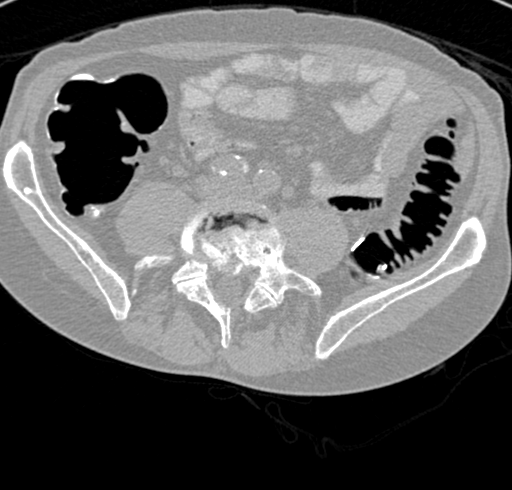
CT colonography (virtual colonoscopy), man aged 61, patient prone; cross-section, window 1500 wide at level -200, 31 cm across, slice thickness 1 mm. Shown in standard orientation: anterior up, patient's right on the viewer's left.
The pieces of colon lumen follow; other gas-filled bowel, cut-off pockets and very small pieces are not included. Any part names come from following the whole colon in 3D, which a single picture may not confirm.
In pixels: boxes by their left, top, right and bottom edges, outlines as x,y pairs in turn, points as (x, y).
The slice lies about 2 cm below the iliac crests. The open lumen of the colon shows in 4 places.
| Part | Side | Place | Width | Content |
| --- | --- | --- | --- | --- |
| ascending colon near the cecum | on the patient's right | outline (135,74,151,77,159,84,166,101,165,116,154,130,139,132,121,109,115,109,119,129,144,141,147,149,144,151,138,144,132,155,120,157,133,171,116,198,88,202,81,213,73,214,66,208,63,194,69,190,61,181,55,160,66,144,64,140,52,139,48,125,52,113,67,113,72,107,58,101,61,89,71,81,104,85) | 3.8 cm | gas, with bright residue at its wall |
| junction of the sigmoid and descending colon | on the patient's left | outline (372,233,377,234,381,241,393,252,393,259,398,266,391,259,388,262,391,268,390,272,386,270,388,264,384,261,377,264,374,272,367,271,357,262,353,254,369,234) | 1.6 cm | gas, with bright residue at its wall |
| junction of the sigmoid and descending colon | on the patient's left | outline (427,160,449,165,458,180,446,178,445,183,451,187,444,189,448,194,438,195,442,202,450,206,447,215,441,211,438,213,438,217,445,221,443,225,434,225,440,233,435,235,427,231,425,235,431,244,426,243,421,251,410,247,408,252,412,258,404,253,403,259,386,231,389,230,397,240,402,241,401,222,409,225,414,223,403,213,407,203,414,201,411,193,418,191,430,194,434,191,428,185,418,182,416,177,418,173,430,172,422,166) | 1.8 cm | gas-filled, no fluid |
| sigmoid colon | on the patient's left | (l=425, t=137, r=453, b=158) | 1.1 cm | gas-filled, no fluid |
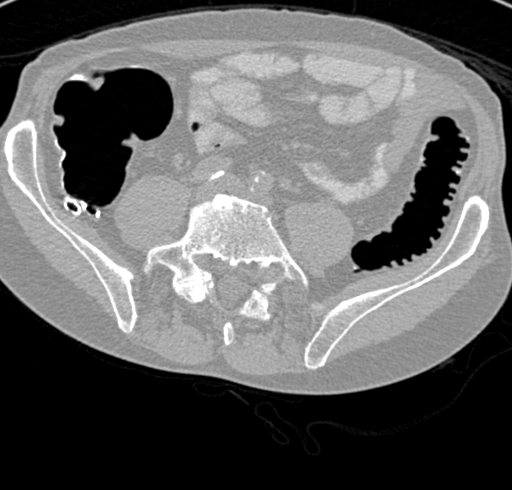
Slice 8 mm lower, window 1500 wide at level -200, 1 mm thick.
2 separate pieces of colon lumen.
| Part | Side | Place | Width | Content |
| --- | --- | --- | --- | --- |
| ascending colon near the cecum | on the patient's right | outline (122,69,142,69,160,76,171,94,171,114,158,135,143,139,131,131,121,140,120,144,131,150,123,180,108,203,90,205,92,213,87,209,89,200,69,193,65,187,63,161,67,152,54,130,55,126,63,125,65,117,55,112,54,105,65,83,83,82,95,92,105,82,105,73) | 3.8 cm | gas, with bright residue at its wall |
| sigmoid colon near the descending colon | on the patient's left | outline (441,117,452,120,457,136,468,146,458,148,466,154,464,159,455,161,460,166,450,167,459,179,447,184,454,192,447,193,451,199,442,199,448,212,440,218,438,237,430,235,430,247,419,254,411,253,410,260,403,257,401,264,392,259,389,265,361,268,352,257,352,249,361,241,370,243,383,232,390,233,404,213,405,204,414,200,411,194,417,191,415,177,427,166,427,144,440,138,432,133,432,124) | 2.2 cm | gas only |
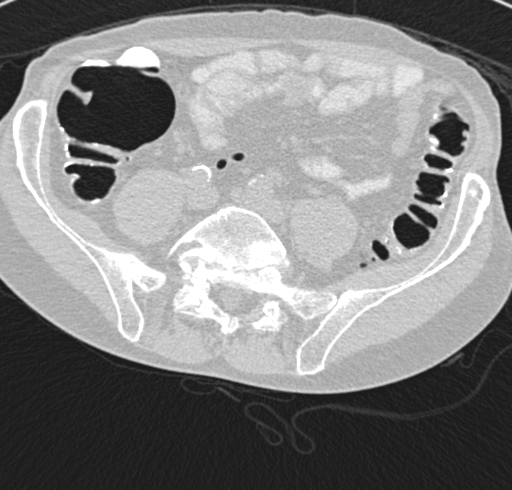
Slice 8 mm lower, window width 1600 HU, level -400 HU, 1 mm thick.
9 separate pieces of colon lumen.
| Part | Side | Place | Width | Content |
| --- | --- | --- | --- | --- |
| cecum near the ascending colon | on the patient's right | (l=58, t=47, r=174, b=150) | 4.5 cm | about 10% fluid, contrast-tagged, about 1020 HU, up to 13 mm deep, fluid at (l=81, t=47, r=158, b=68) |
| ascending colon | on the patient's right | (l=66, t=165, r=114, b=199) | 1.8 cm | gas-filled; some tagged residue lies along the wall |
| ascending colon near the cecum | on the patient's right | (l=69, t=145, r=116, b=162) | 0.6 cm | gas only |
| junction of the sigmoid and descending colon | on the patient's left | (l=373, t=241, r=387, b=259) | 0.6 cm | filled with gas |
| junction of the sigmoid and descending colon | on the patient's left | (l=394, t=214, r=428, b=247) | 1.5 cm | filled with gas |
| junction of the sigmoid and descending colon | on the patient's left | (l=409, t=205, r=436, b=227) | 0.7 cm | gas-filled, no fluid |
| junction of the sigmoid and descending colon | on the patient's left | outline (421,173,442,176,448,180,444,180,442,182,442,193,434,197,434,199,440,203,427,202,415,197,415,195,423,195,423,192,417,183) | 1.3 cm | gas, with bright residue at its wall |
| sigmoid colon | on the patient's left | (l=425, t=155, r=451, b=168) | 0.7 cm | gas only |
| sigmoid colon | on the patient's left | outline (449,113,454,113,458,120,467,125,467,129,463,128,461,131,461,136,464,139,459,143,459,145,462,149,456,154,451,154,439,148,439,138,430,132,430,129,437,123,445,120,447,118,445,115) | 1.5 cm | filled with gas |